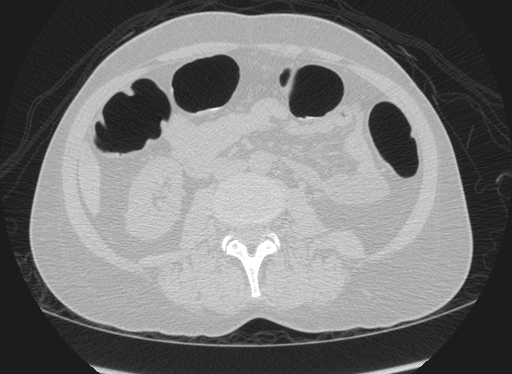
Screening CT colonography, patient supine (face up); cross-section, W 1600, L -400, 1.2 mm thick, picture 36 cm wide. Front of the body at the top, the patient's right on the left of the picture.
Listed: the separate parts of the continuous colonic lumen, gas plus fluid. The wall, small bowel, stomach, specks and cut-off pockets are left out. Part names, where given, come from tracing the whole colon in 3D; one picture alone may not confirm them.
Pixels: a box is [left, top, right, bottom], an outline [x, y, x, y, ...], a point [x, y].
Height: about 3 cm above the top of the iliac crests. 4 separate pieces of colon lumen.
1. Cecum near the ascending colon, on the patient's right: [96, 79, 169, 152]; 3.5 cm wide; no fluid.
2. Transverse colon, on the patient's right: [172, 55, 238, 111]; 3.5 cm wide; gas only.
3. Transverse colon, on the patient's left: [290, 65, 342, 116]; 3.2 cm wide; no fluid.
4. Descending colon, on the patient's left: outline [382, 102, 395, 106, 409, 126, 409, 137, 414, 141, 417, 157, 416, 169, 411, 175, 404, 176, 398, 173, 382, 155, 373, 139, 369, 125, 370, 114, 374, 107]; 2.7 cm wide; no fluid.